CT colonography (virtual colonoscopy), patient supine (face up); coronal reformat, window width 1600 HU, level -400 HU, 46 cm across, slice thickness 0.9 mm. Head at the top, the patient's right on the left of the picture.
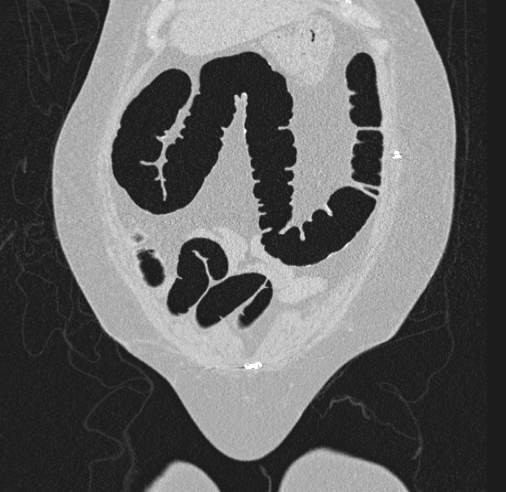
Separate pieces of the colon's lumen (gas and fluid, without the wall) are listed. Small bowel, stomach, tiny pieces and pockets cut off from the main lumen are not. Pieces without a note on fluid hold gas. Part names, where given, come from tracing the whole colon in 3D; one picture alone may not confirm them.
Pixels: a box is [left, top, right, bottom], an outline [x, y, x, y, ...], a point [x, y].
The open lumen of the colon shows in 4 places.
1. Transverse colon, across the midline: outline [246, 52, 264, 58, 284, 78, 292, 101, 288, 124, 277, 127, 291, 132, 296, 151, 294, 163, 283, 168, 293, 174, 286, 182, 292, 186, 291, 214, 277, 233, 297, 227, 303, 242, 303, 224, 318, 210, 332, 216, 330, 196, 346, 186, 375, 200, 349, 241, 311, 264, 284, 263, 261, 242, 273, 228, 259, 224, 267, 213, 259, 210, 264, 204, 253, 192, 261, 181, 253, 178, 246, 139, 246, 92, 233, 95, 235, 110, 230, 123, 220, 127, 217, 158, 185, 205, 153, 213, 114, 176, 113, 143, 125, 110, 156, 77, 179, 69, 189, 78, 189, 95, 170, 127, 154, 136, 162, 143, 159, 156, 138, 161, 157, 169, 153, 179, 160, 181, 165, 201, 166, 151, 184, 138, 184, 121, 201, 93, 202, 67]; 4.0 cm wide; gas-filled; some tagged residue lies along the wall.
2. Cecum near the ascending colon, on the patient's right: outline [146, 250, 152, 250, 151, 252, 148, 251, 147, 253, 151, 255, 152, 258, 156, 259, 161, 267, 163, 276, 160, 283, 155, 286, 151, 285, 146, 279, 147, 278, 145, 276, 145, 272, 141, 267, 141, 263, 143, 260, 139, 258, 139, 254, 143, 252, 145, 253]; 1.6 cm wide.
3. Left colic (splenic) flexure running into the transverse colon, on the patient's left: [346, 53, 380, 126]; 2.6 cm wide.
4. Transverse colon, on the patient's left: [351, 130, 382, 184]; 2.3 cm wide.